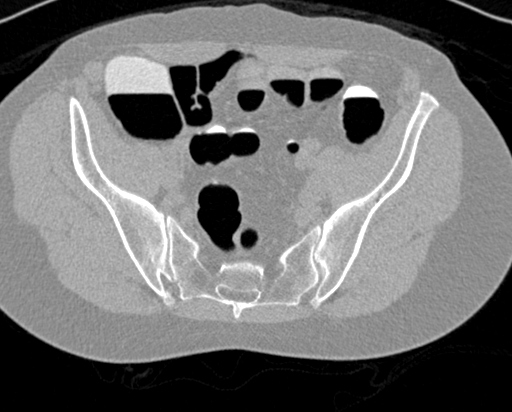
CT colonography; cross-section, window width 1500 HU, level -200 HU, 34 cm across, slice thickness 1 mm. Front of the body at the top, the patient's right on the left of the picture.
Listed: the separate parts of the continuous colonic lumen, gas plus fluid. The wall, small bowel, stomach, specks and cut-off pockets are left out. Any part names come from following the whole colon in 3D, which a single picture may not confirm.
Boxes give (left top right bottom), outlines (x y x y ...) and points (x y), in pixels.
Position: prone, as the fluid layers on the front side.
Height: about 8 cm below the top of the iliac crests. 5 separate pieces of colon lumen.
1. Cecum, on the patient's right: (107 62 181 138); 4.1 cm wide; about 45% fluid, tagged bright, near 320 HU, up to 23 mm deep, fluid at (107 62 171 96).
2. Sigmoid colon, near the midline: (190 126 258 163); 2.2 cm wide; about 15% fluid, tagged bright, near 640 HU, up to 7 mm deep, fluid at (206 126 253 135).
3. Sigmoid colon, near the midline: (198 186 240 249); 2.5 cm wide; no fluid.
4. Upper rectum or lowest sigmoid colon, near the midline: (241 230 256 246); 0.9 cm wide; gas-filled, no fluid.
5. Sigmoid colon near the descending colon, on the patient's left: (344 86 383 142); 2.5 cm wide; about 20% fluid, tagged bright, near 940 HU, up to 10 mm deep, fluid at (344 86 376 100).
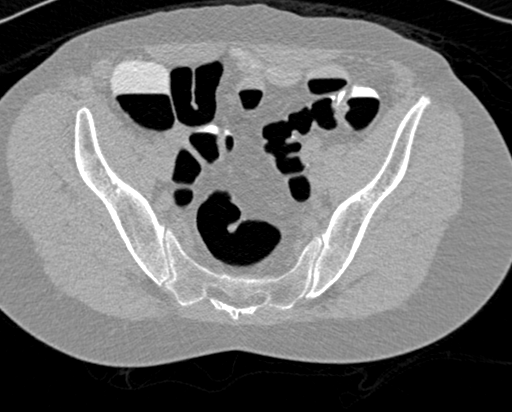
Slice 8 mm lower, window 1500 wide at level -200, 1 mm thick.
Colon lumen: 8 pieces.
1. Cecum, on the patient's right: (115 66 173 129); 3.3 cm wide; fluid fills about 50%, tagged (320 HU), up to 20 mm deep, fluid at (115 66 168 96).
2. Sigmoid colon, on the patient's right: (173 150 200 182); 1.6 cm wide; filled with gas.
3. Sigmoid colon, on the patient's right: (175 190 191 204); 1.0 cm wide; gas-filled, no fluid.
4. Sigmoid colon, on the patient's right: outline (211 125 218 129 218 132 214 134 214 142 218 155 211 161 208 161 192 144 190 141 190 136 193 134 204 134 205 127); 1.3 cm wide; fluid fills about 15%, tagged (900 HU), up to 7 mm deep, fluid at (204 125 218 135).
5. Sigmoid colon near the rectum, near the midline: outline (217 192 225 193 239 211 238 218 226 225 228 233 233 234 240 224 248 221 265 222 278 231 278 241 266 255 248 264 238 264 228 263 211 252 198 229 197 215 201 205); 2.5 cm wide; filled with gas.
6. Sigmoid colon, near the midline: outline (326 98 330 99 329 105 335 125 325 128 313 118 306 132 301 133 293 128 290 135 284 139 284 143 286 145 298 143 300 147 296 151 288 152 285 157 289 159 296 157 302 169 282 172 277 166 275 155 266 150 265 147 269 141 263 136 263 129 273 123 287 122 290 114 298 113 304 108 309 111 314 103); 1.4 cm wide; gas-filled, no fluid.
7. Sigmoid colon, on the patient's left: (289 177 309 200); 1.2 cm wide; no fluid.
8. Sigmoid colon near the descending colon, on the patient's left: outline (355 87 373 90 377 94 376 99 378 101 377 110 374 116 365 126 357 129 346 118 346 114 351 109 348 103 349 98 339 97 341 91 350 93); 1.9 cm wide; about 30% fluid, contrast-tagged, about 930 HU, up to 9 mm deep, fluid at (339 87 377 99).
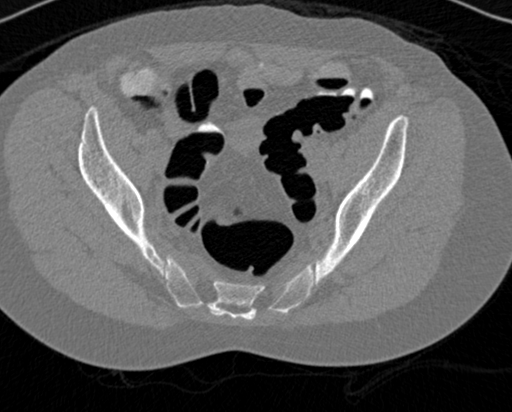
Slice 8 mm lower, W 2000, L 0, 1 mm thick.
Colon lumen: 6 pieces.
1. Sigmoid colon, on the patient's right: (164 186 197 211); 1.4 cm wide; filled with gas.
2. Sigmoid colon, on the patient's right: outline (205 124 219 128 223 142 221 148 215 153 208 150 200 153 205 161 197 178 183 174 168 177 166 170 176 144 192 134 198 134 198 128); 2.0 cm wide; 10% of it is fluid, tagged bright, near 860 HU, up to 7 mm deep, fluid at (198 124 220 133).
3. Sigmoid colon, on the patient's right: (176 206 197 225); 0.6 cm wide; gas-filled, no fluid.
4. Sigmoid colon near the rectum, near the midline: (202 221 292 274); 3.0 cm wide; gas only.
5. Sigmoid colon, near the midline: outline (346 89 353 89 355 95 347 110 341 113 342 126 326 130 315 122 309 134 304 135 299 128 291 133 291 141 300 145 296 152 305 161 294 173 307 175 314 187 309 199 315 209 313 215 301 221 292 206 298 200 285 190 282 175 267 168 265 161 269 155 260 152 262 142 267 139 264 127 270 119 292 110 302 100 342 97); 2.0 cm wide; a little fluid, contrast-tagged, about 900 HU, up to 6 mm deep, fluid at (343 89 355 97).
6. Sigmoid colon, on the patient's left: (360 89 372 106); 0.8 cm wide; fluid fills about 70%, tagged bright, near 1020 HU, up to 8 mm deep, fluid at (360 89 372 100).